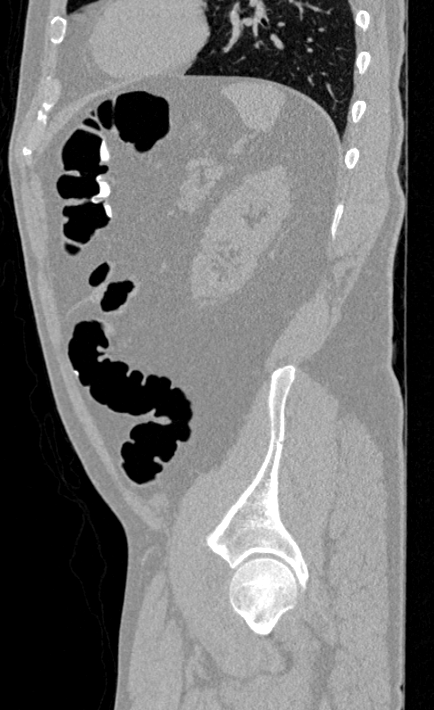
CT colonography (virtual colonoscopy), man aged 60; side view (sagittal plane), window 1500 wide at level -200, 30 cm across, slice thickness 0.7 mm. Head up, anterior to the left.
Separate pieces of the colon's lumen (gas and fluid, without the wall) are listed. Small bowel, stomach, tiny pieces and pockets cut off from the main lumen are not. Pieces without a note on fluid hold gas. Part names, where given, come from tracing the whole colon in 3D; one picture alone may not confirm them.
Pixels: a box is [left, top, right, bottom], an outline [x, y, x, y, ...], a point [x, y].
Patient supine (face up): fluid settles along the back wall.
The plane lies 8 cm left of the midline. The open lumen of the colon shows in 4 places.
Colonic loop at [57, 130, 109, 198]: 2.7 cm wide, 15% of it is fluid, tagged (880 HU), up to 11 mm deep, fluid at [99, 141, 108, 162] and [95, 176, 109, 197]. Colonic loop at [63, 203, 109, 242]: 2.1 cm wide, gas-filled; some tagged residue lies along the wall. Colonic loop at outline [93, 321, 99, 323, 107, 340, 106, 347, 95, 347, 102, 353, 96, 357, 98, 362, 108, 358, 110, 362, 124, 363, 126, 377, 133, 371, 141, 373, 141, 386, 149, 375, 166, 378, 169, 388, 178, 388, 189, 403, 188, 437, 174, 441, 175, 450, 167, 461, 154, 455, 152, 460, 161, 469, 142, 483, 132, 479, 123, 467, 122, 447, 136, 442, 130, 434, 138, 424, 167, 426, 172, 420, 166, 414, 155, 415, 155, 407, 139, 414, 115, 411, 96, 400, 90, 385, 82, 384, 69, 356, 69, 344, 77, 324]: 2.6 cm wide. Colonic loop at [98, 91, 168, 150]: 3.5 cm wide.